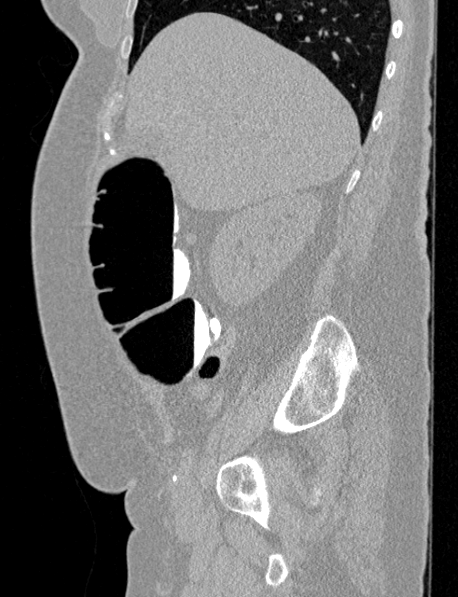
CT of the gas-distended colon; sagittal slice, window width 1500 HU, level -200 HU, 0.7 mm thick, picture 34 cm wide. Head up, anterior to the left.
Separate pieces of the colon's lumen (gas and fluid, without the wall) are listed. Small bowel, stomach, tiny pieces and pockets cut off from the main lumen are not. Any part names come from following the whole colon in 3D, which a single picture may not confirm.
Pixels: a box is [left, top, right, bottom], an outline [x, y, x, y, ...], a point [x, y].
Patient supine (face up): fluid settles along the posterior wall.
The plane lies 7 cm right of the midline. The open lumen of the colon shows in 2 places.
1. Colon: [89, 157, 189, 323]; 5.6 cm wide; 10% of it is fluid, tagged (800 HU), up to 14 mm deep, fluid at [172, 203, 178, 243] and [171, 246, 189, 299].
2. Colon: outline [187, 299, 197, 301, 206, 319, 218, 321, 220, 329, 209, 332, 209, 343, 196, 365, 192, 364, 175, 383, 161, 382, 137, 368, 120, 338, 137, 324]; 4.8 cm wide; about 20% fluid, tagged (1840 HU), fluid at [192, 300, 220, 365].